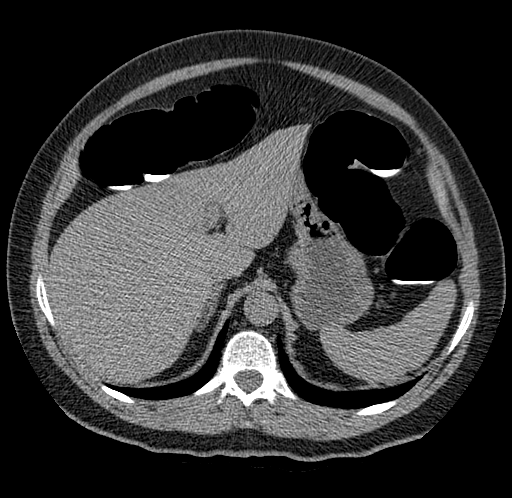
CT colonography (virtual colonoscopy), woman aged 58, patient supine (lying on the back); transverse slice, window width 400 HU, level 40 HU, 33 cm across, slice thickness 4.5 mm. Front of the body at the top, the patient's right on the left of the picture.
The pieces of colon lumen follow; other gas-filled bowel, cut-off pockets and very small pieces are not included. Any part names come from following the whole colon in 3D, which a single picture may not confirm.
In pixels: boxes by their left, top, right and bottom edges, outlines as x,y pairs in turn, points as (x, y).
The slice lies about 15 cm above the iliac crests. Colon lumen: 4 pieces.
| Part | Side | Place | Width | Content |
| --- | --- | --- | --- | --- |
| colonic loop | on the patient's right | (l=84, t=111, r=184, b=189) | 3.8 cm | fluid fills about 5%, tagged bright, near 1150 HU, up to 6 mm deep, fluid at (l=145, t=172, r=169, b=180) and (l=107, t=183, r=133, b=189) |
| colonic loop | near the midline | (l=169, t=88, r=253, b=158) | 3.5 cm | gas only |
| colonic loop | on the patient's left | (l=304, t=112, r=403, b=253) | 3.6 cm | a little fluid, tagged bright, near 1040 HU, up to 6 mm deep, fluid at (l=372, t=167, r=397, b=175) |
| colonic loop | on the patient's left | (l=387, t=221, r=455, b=283) | 3.4 cm | about 5% fluid, contrast-tagged, about 460 HU, up to 4 mm deep, fluid at (l=394, t=278, r=434, b=283) |
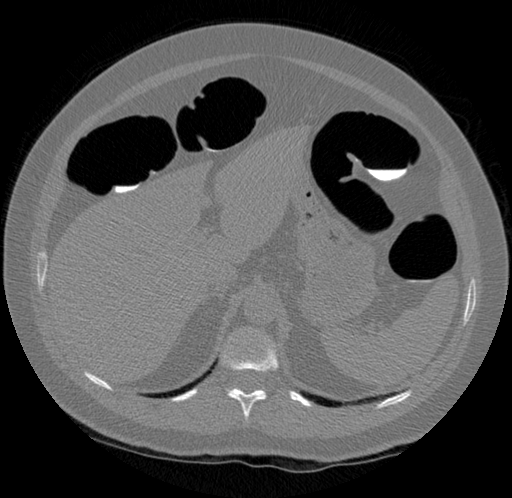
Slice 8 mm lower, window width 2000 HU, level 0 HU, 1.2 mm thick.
The open lumen of the colon shows in 4 places.
| Part | Side | Place | Width | Content |
| --- | --- | --- | --- | --- |
| colonic loop | on the patient's right | (l=67, t=116, r=176, b=194) | 4.3 cm | a little fluid, tagged (1040 HU), up to 7 mm deep, fluid at (l=114, t=182, r=139, b=192) |
| colonic loop | near the midline | (l=177, t=78, r=265, b=150) | 3.6 cm | gas only |
| colonic loop | on the patient's left | outline (345,112,383,117,405,130,418,146,417,157,406,163,406,170,385,180,371,174,352,152,345,152,351,162,350,174,337,181,355,179,364,183,392,214,390,224,378,230,361,228,338,210,312,171,312,149,318,133,334,116) | 3.4 cm | 5% of it is fluid, contrast-tagged, about 1310 HU, up to 10 mm deep, fluid at (l=368, t=166, r=406, b=180) |
| colonic loop | on the patient's left | (l=389, t=215, r=455, b=283) | 3.7 cm | under 5% fluid, up to 3 mm deep, fluid at (l=409, t=279, r=426, b=283) |
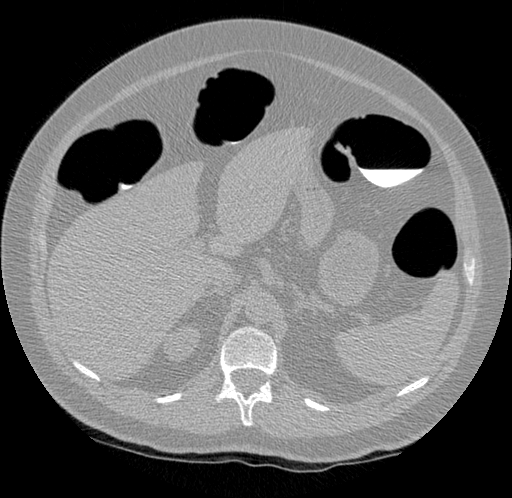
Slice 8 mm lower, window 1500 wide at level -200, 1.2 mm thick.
Colon lumen: 4 pieces.
| Part | Side | Place | Width | Content |
| --- | --- | --- | --- | --- |
| colonic loop | on the patient's right | (l=58, t=120, r=161, b=202) | 4.1 cm | under 5% fluid, tagged (600 HU), up to 5 mm deep, fluid at (l=119, t=182, r=131, b=189) |
| colonic loop | near the midline | (l=194, t=69, r=273, b=145) | 4.0 cm | filled with gas |
| colonic loop | on the patient's left | (l=322, t=115, r=429, b=186) | 4.2 cm | fluid fills about 15%, tagged bright, near 1490 HU, up to 13 mm deep, fluid at (l=361, t=167, r=421, b=186) |
| colonic loop | on the patient's left | (l=392, t=208, r=456, b=276) | 3.6 cm | filled with gas |